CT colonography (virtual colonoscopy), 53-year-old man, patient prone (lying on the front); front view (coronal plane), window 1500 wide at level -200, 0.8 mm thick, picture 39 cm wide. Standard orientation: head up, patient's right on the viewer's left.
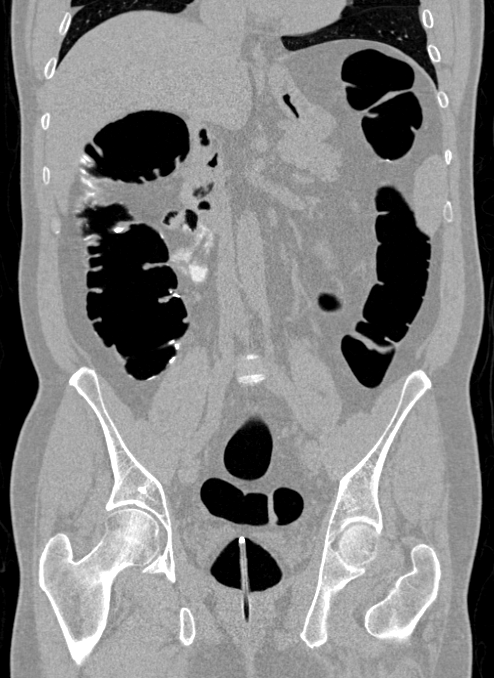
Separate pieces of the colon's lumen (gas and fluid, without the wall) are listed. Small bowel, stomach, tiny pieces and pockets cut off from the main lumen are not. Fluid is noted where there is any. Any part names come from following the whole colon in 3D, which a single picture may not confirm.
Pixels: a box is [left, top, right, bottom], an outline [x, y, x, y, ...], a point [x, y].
The open lumen of the colon shows in 12 places.
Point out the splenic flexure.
On the patient's left, [342, 49, 413, 110], 3.4 cm wide.
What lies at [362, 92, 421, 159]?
Descending colon near the splenic flexure, 3.2 cm wide.
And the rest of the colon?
Ascending colon, on the patient's right, outline [114, 204, 130, 218, 115, 220, 110, 227, 118, 230, 109, 233, 144, 224, 158, 234, 167, 259, 145, 261, 141, 268, 168, 266, 176, 287, 157, 301, 179, 298, 186, 312, 184, 332, 157, 347, 172, 346, 174, 354, 144, 379, 127, 371, 129, 356, 114, 343, 106, 345, 94, 327, 102, 317, 90, 319, 87, 310, 88, 293, 103, 292, 87, 285, 88, 272, 103, 268, 91, 266, 90, 259, 102, 254, 88, 247, 99, 246, 102, 237, 85, 231, 89, 218, 81, 215], 4.8 cm wide, a little fluid, tagged (730 HU), fluid at [109, 228, 118, 231].
Transverse colon running into the hepatic flexure, on the patient's right, [82, 111, 188, 182], 4.6 cm wide, gas-filled; some tagged residue lies along the wall.
Sigmoid colon, near the midline, [201, 478, 267, 524], 2.6 cm wide.
Rectum, near the midline, outline [237, 538, 239, 551, 239, 588, 221, 583, 211, 572, 211, 568, 220, 554, 232, 541], 2.1 cm wide.
Rectosigmoid region, near the midline, [224, 422, 271, 478], 3.5 cm wide.
Rectum, near the midline, outline [245, 538, 266, 551, 274, 560, 280, 571, 280, 578, 275, 584, 264, 589, 251, 590], 2.4 cm wide, gas, with bright residue at its wall.
Sigmoid colon, on the patient's left, [274, 488, 302, 524], 2.3 cm wide.
Sigmoid colon, on the patient's left, [319, 295, 337, 309], 1.0 cm wide.
Descending colon near the sigmoid colon, on the patient's left, outline [347, 335, 360, 341, 368, 350, 375, 350, 381, 354, 390, 353, 393, 350, 390, 361, 378, 384, 366, 386, 359, 381, 352, 371, 341, 347, 342, 340], 2.6 cm wide.
Descending colon, on the patient's left, outline [382, 187, 390, 187, 399, 194, 429, 244, 429, 258, 425, 260, 427, 278, 419, 307, 411, 322, 404, 324, 407, 330, 399, 340, 383, 337, 389, 344, 379, 344, 356, 330, 358, 323, 369, 322, 363, 310, 372, 288, 384, 284, 378, 280, 377, 251, 382, 243, 376, 233, 377, 217, 389, 213, 377, 209, 376, 197], 3.9 cm wide.